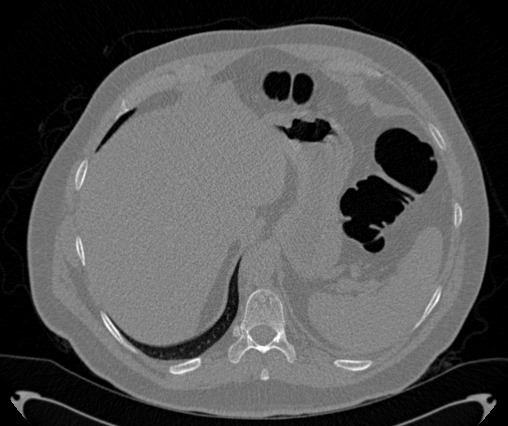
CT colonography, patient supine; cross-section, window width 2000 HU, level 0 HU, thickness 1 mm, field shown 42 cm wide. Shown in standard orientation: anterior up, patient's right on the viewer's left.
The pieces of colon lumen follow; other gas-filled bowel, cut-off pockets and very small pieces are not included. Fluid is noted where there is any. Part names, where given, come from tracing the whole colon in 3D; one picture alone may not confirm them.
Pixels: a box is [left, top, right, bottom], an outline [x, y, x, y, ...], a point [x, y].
The slice lies about 18 cm above the iliac crests. The open lumen of the colon shows in 4 places.
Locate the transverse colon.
Near the midline, [264, 72, 289, 100], 1.9 cm wide; on the patient's left, [293, 74, 312, 103], 1.5 cm wide.
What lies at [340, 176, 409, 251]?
Descending colon running into the splenic flexure, 3.4 cm wide.
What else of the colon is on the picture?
Splenic flexure, on the patient's left, [375, 129, 436, 193], 3.8 cm wide.
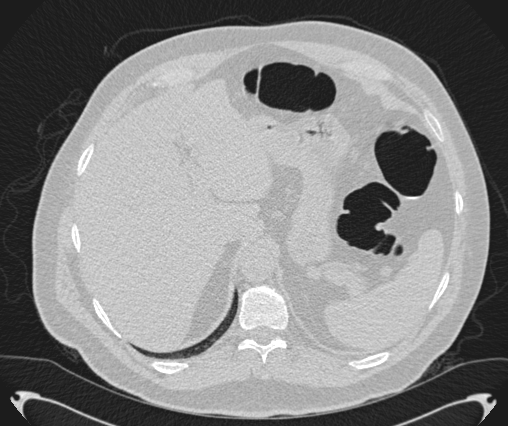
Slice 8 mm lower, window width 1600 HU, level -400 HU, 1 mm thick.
Colon lumen: 4 pieces.
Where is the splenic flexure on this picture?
Descending colon running into the splenic flexure, on the patient's left, outline [370, 183, 383, 185, 398, 200, 396, 209, 380, 200, 390, 215, 373, 226, 386, 237, 394, 237, 386, 254, 376, 253, 379, 244, 368, 249, 361, 248, 349, 244, 338, 233, 338, 219, 341, 215, 350, 213, 348, 208, 344, 208, 346, 197], 2.8 cm wide; on the patient's left, [375, 130, 435, 195], 4.1 cm wide.
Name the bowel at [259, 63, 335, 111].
Transverse colon, 3.7 cm wide.
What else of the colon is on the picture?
Transverse colon, near the midline, [244, 70, 257, 92], 1.0 cm wide.
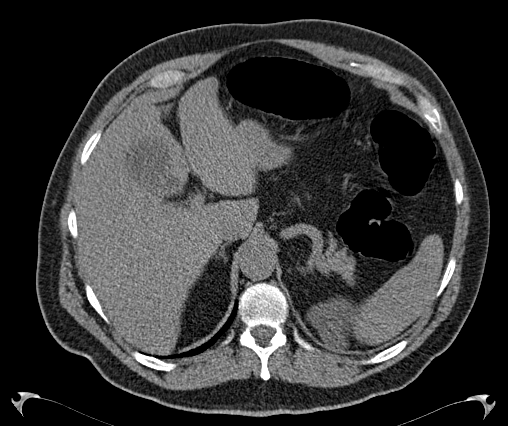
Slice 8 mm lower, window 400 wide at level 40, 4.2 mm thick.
The open lumen of the colon shows in 3 places.
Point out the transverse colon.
Near the midline, [229, 59, 348, 117], 4.5 cm wide; splenic flexure running into the transverse colon, on the patient's left, outline [389, 112, 402, 115, 415, 123, 427, 134, 422, 140, 429, 141, 433, 146, 433, 154, 429, 157, 431, 166, 423, 176, 420, 187, 412, 193, 398, 189, 391, 181, 404, 179, 404, 176, 386, 171, 382, 166, 382, 155, 390, 147, 392, 139, 383, 142, 377, 140, 372, 131, 374, 121], 3.4 cm wide.
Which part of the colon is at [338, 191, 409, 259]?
Descending colon running into the splenic flexure, 2.9 cm wide.